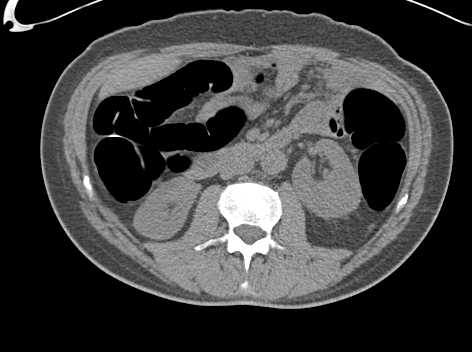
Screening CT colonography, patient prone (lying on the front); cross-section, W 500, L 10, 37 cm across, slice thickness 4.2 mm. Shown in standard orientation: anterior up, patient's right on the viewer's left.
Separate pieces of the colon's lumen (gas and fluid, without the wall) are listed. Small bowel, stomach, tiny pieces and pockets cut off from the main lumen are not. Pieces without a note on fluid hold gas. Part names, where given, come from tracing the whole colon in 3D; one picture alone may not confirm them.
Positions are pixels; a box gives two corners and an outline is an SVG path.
The slice lies about 8 cm above the top of the iliac crests. The open lumen of the colon shows in 4 places.
1. Colonic loop, on the patient's right: x1=95 y1=138 x2=149 y2=198; 3.0 cm wide.
2. Colonic loop, on the patient's right: outline M145 150L156 153L160 156L162 160V166L155 175H152L148 168V163L143 153Z; 1.2 cm wide.
3. Colonic loop, on the patient's left: x1=345 y1=90 x2=403 y2=146; 3.4 cm wide.
4. Colonic loop, on the patient's left: x1=359 y1=145 x2=404 y2=207; 3.2 cm wide.